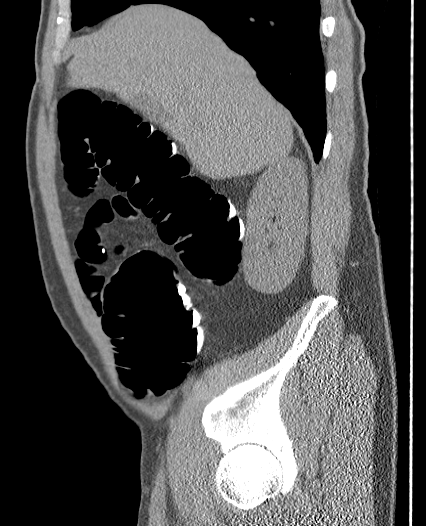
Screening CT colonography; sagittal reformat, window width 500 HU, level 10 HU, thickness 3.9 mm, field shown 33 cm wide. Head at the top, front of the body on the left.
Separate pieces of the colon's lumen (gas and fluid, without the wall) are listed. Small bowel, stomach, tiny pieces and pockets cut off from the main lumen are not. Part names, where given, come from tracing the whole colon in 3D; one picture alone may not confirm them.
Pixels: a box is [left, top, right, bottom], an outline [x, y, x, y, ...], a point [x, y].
Position: supine, as the fluid layers on the posterior side.
The plane lies 8 cm right of the midline. 2 separate pieces of colon lumen.
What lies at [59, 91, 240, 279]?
Right colic (hepatic) flexure running into the ascending colon, 3.9 cm wide, a little fluid, tagged bright, near 790 HU, up to 8 mm deep, fluid at [169, 143, 175, 153] and [226, 201, 235, 216].
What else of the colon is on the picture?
Ascending colon near the cecum, [103, 252, 202, 395], 5.4 cm wide, 5% of it is fluid, tagged bright, near 810 HU, fluid at [174, 281, 190, 309] and [190, 310, 202, 354].